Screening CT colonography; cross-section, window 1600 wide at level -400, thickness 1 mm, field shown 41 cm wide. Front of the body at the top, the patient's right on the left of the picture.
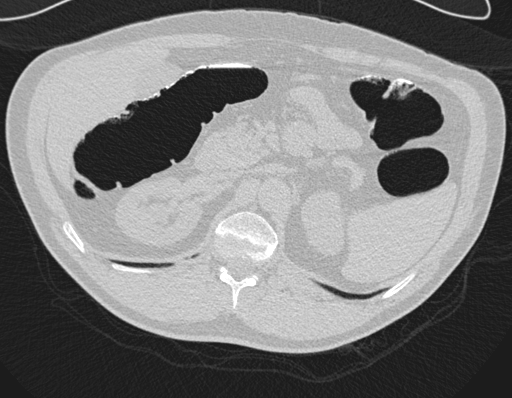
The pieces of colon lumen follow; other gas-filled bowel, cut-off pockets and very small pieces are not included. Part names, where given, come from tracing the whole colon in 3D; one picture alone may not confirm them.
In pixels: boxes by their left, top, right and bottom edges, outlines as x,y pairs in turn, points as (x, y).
The fluid lies against the anterior wall of the bowel, so the patient is prone.
Level: about 12 cm above the top of the iliac crests. The open lumen of the colon shows in 4 places.
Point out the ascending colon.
On the patient's right, (l=75, t=181, r=93, b=197), 0.8 cm wide, gas-filled, no fluid.
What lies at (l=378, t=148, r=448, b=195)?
Descending colon, 3.5 cm wide, gas-filled, no fluid.
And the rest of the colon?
Transverse colon running into the hepatic flexure, on the patient's right, outline (220,63,250,65,250,69,264,73,266,87,255,97,226,102,221,110,213,110,207,122,200,122,200,130,182,159,170,158,170,165,128,186,116,180,109,189,102,189,77,170,76,148,95,127,107,121,115,124,118,120,113,121,112,116,130,104,138,107,138,101,148,101,146,97,156,91,167,90,167,85,187,77,190,70), 5.2 cm wide, a little fluid, contrast-tagged, about 430 HU, up to 5 mm deep, fluid at (l=204, t=63, r=250, b=68) and (l=146, t=91, r=160, b=99).
Transverse colon, on the patient's left, outline (383,79,389,81,381,95,383,99,389,97,394,84,415,83,438,104,442,117,440,126,430,134,409,138,399,146,379,147,371,137,377,117,367,118,366,111,353,98,350,88,354,82,376,85), 4.0 cm wide, gas, with bright residue at its wall.
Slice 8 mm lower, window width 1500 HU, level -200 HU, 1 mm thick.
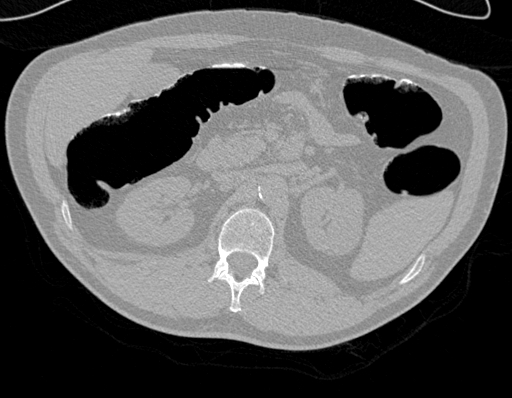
The open lumen of the colon shows in 3 places.
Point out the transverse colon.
Stretch from the transverse colon to the ascending colon, on the patient's right, outline (218,63,243,63,256,73,268,70,273,75,272,87,267,92,260,89,256,96,242,103,224,104,220,100,217,110,206,107,209,116,205,121,196,114,198,129,190,137,188,149,155,172,115,188,96,179,96,185,108,195,101,205,91,202,89,206,76,200,68,184,67,149,78,133,82,134,93,123,102,124,111,113,173,82,176,85,190,71,213,69), 5.8 cm wide, under 5% fluid, tagged (420 HU), up to 5 mm deep, fluid at (l=213, t=63, r=247, b=68); on the patient's left, (l=343, t=74, r=441, b=147), 4.8 cm wide, gas-filled; some tagged residue lies along the wall.
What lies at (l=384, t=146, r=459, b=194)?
Descending colon, 3.7 cm wide, gas only.
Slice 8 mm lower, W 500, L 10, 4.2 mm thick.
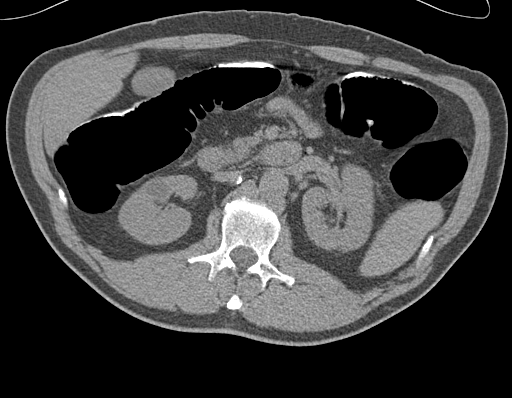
The open lumen of the colon shows in 4 places.
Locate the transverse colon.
Stretch from the transverse colon to the ascending colon, on the patient's right, outline (245,62,269,64,269,70,279,74,277,85,235,108,225,107,223,99,217,103,213,96,209,110,199,101,197,105,203,112,200,117,188,105,186,110,193,117,194,126,189,129,183,123,180,125,189,141,177,156,157,168,132,175,133,179,127,182,114,181,116,196,105,209,91,211,75,202,56,163,59,151,71,146,72,133,92,122,97,125,96,119,106,114,154,95,160,97,172,91,178,81,217,69,219,64), 5.4 cm wide, a little fluid, tagged (450 HU), up to 6 mm deep, fluid at (l=217, t=62, r=270, b=68); on the patient's left, (l=329, t=87, r=339, b=123), 0.8 cm wide, filled with gas; on the patient's left, (l=342, t=72, r=436, b=146), 4.5 cm wide, almost all gas.
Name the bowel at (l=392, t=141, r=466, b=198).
Descending colon, 4.2 cm wide, gas-filled, no fluid.